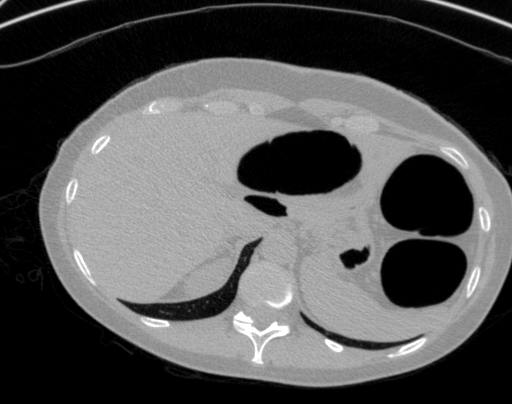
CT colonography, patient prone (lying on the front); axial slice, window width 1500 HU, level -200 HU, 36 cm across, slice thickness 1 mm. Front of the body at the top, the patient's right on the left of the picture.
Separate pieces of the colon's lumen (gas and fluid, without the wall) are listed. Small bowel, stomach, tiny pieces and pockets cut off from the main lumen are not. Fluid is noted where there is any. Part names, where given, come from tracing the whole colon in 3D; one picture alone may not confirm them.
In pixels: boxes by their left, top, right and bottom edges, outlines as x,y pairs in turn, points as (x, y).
The slice lies about 18 cm above the iliac crests. The open lumen of the colon shows in 3 places.
1. Colonic loop, on the patient's left: (l=238, t=131, r=360, b=194); 4.3 cm wide.
2. Colonic loop, on the patient's left: (l=381, t=155, r=472, b=235); 5.2 cm wide.
3. Colonic loop, on the patient's left: (l=381, t=240, r=465, b=306); 4.6 cm wide.
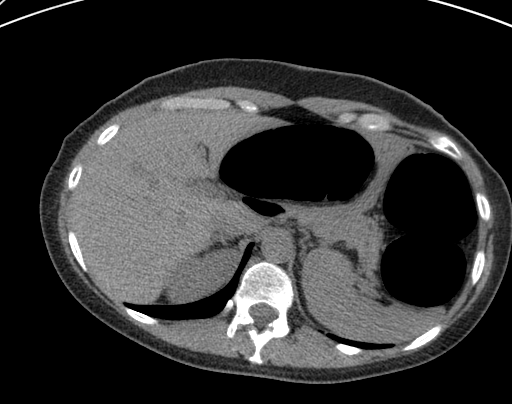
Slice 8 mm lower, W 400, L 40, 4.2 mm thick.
The open lumen of the colon shows in 3 places.
1. Colonic loop, on the patient's left: (l=223, t=127, r=371, b=198); 5.0 cm wide.
2. Colonic loop, on the patient's left: (l=383, t=237, r=464, b=304); 4.5 cm wide.
3. Colonic loop, on the patient's left: (l=386, t=155, r=474, b=238); 5.3 cm wide.
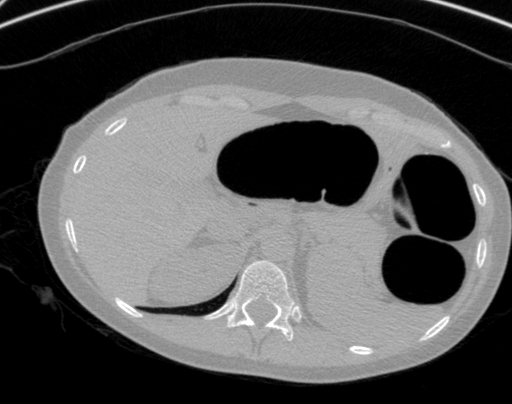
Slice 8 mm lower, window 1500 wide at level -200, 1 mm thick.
3 separate pieces of colon lumen.
1. Colonic loop, on the patient's left: (l=218, t=121, r=377, b=204); 5.3 cm wide.
2. Colonic loop, on the patient's left: (l=383, t=236, r=464, b=303); 4.5 cm wide.
3. Colonic loop, on the patient's left: (l=401, t=155, r=474, b=240); 4.0 cm wide.